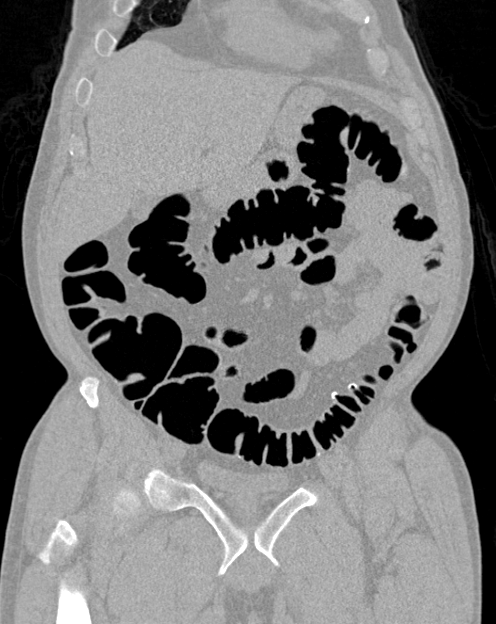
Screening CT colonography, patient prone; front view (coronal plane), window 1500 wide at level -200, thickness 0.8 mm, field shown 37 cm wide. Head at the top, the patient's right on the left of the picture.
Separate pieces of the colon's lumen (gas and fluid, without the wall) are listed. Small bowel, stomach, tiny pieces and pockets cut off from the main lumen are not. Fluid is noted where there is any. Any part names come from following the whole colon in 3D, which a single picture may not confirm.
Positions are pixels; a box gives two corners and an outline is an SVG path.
13 separate pieces of colon lumen.
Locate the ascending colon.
On the patient's right, outline M150 314L172 320L178 326L181 341L162 380L145 396L129 399L124 388L147 378L139 371H131L121 380L113 376L93 353V349L110 338L111 330L91 341L89 333L104 320L124 322L131 316L136 321L135 332L141 335L144 318Z, 3.3 cm wide.
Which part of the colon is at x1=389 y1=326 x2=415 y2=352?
Sigmoid colon, 0.8 cm wide.
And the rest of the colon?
Transverse colon near the right colic (hepatic) flexure, on the patient's right, outline M173 195H180L188 203L185 216L173 215L188 225L183 241L166 242L180 245L183 249L177 256L190 255L184 265L187 267L193 262L192 271L202 277L205 292L196 302L146 283L145 272L137 274L128 267L131 254L141 249L139 245L130 244L131 231L146 221L164 199Z, 2.8 cm wide.
Cecum, on the patient's right, outline M198 377L212 379V384L206 389H214L218 398L205 424L202 422L199 426L202 429L201 440L188 443L167 431L160 410L156 422L142 411L148 399L160 387L171 383L181 385L187 379Z, 3.5 cm wide.
Sigmoid colon, near the midline, outline M227 409L238 410L244 417H255L258 433L264 426L273 431L277 439L285 433L287 463L283 466L267 463V443L261 452L259 464L252 459L246 460L240 453L245 435L243 431L234 437L232 452L215 448L209 440L208 429L216 415Z, 2.1 cm wide.
Transverse colon, on the patient's left, outline M331 106L387 135L400 159L396 177L385 181L376 173L381 159L369 164L371 150L364 158L356 155L360 129L349 147L348 122L338 133L347 156L345 181L329 183L344 191L328 195L344 206L339 225L322 232L314 225L303 239L287 237L284 230L277 244L265 238L260 244L253 234L252 248L241 237V250L219 261L213 248L216 227L223 218L231 220L228 210L236 202L248 210L252 199L257 208V195L270 190L277 204L276 190L300 186L308 189L305 200L317 206L316 194L325 192L302 171L307 163L300 161L297 147L314 143L302 129L314 124L313 113Z, 3.0 cm wide.
Sigmoid colon, on the patient's left, x1=292 y1=431 x2=315 y2=462, 1.5 cm wide.
Sigmoid colon, on the patient's left, outline M335 405L354 419L352 424L348 427L341 424L339 427L342 434L339 436L333 432L331 434L334 438V441L330 437L328 439L329 446L324 448L314 433L315 423L316 421L321 423L325 421L326 413L332 416L334 414L330 409Z, 1.3 cm wide.
Sigmoid colon, on the patient's left, x1=336 y1=396 x2=360 y2=411, 0.7 cm wide, gas, with bright residue at its wall.
Sigmoid colon, on the patient's left, x1=355 y1=386 x2=373 y2=403, 0.6 cm wide.
Sigmoid colon, on the patient's left, x1=379 y1=366 x2=392 y2=379, 0.8 cm wide.
Sigmoid colon, on the patient's left, x1=393 y1=346 x2=402 y2=362, 0.4 cm wide.
Sigmoid colon, on the patient's left, x1=396 y1=305 x2=419 y2=323, 1.2 cm wide.